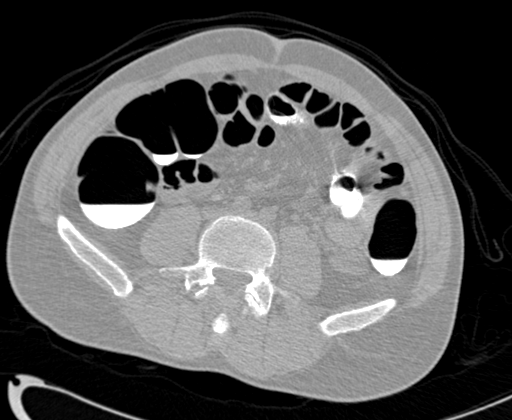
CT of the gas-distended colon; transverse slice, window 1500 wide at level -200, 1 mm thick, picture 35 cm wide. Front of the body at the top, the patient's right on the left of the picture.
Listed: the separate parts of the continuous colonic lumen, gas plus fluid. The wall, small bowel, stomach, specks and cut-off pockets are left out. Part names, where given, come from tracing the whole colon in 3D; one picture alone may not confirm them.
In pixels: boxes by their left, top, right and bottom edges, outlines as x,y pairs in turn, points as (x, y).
Patient supine: fluid settles along the back wall.
Height: about 1 cm below the iliac crests. 3 separate pieces of colon lumen.
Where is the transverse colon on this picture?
On the patient's right, outline (180,80,191,80,202,87,217,130,213,142,200,156,187,157,170,125,178,155,168,164,159,164,140,138,118,129,116,118,133,100,161,89,164,92,168,84), 3.2 cm wide, about 5% fluid, tagged (1070 HU), up to 9 mm deep, fluid at (l=153, t=152, r=178, b=164).
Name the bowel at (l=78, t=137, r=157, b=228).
Ascending colon, 4.5 cm wide, fluid fills about 25%, tagged (870 HU), up to 19 mm deep, fluid at (l=81, t=201, r=152, b=228).
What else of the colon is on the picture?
Junction of the sigmoid and descending colon, on the patient's left, (l=369, t=200, r=415, b=274), 2.9 cm wide, fluid fills about 15%, tagged (1240 HU), up to 12 mm deep, fluid at (l=372, t=257, r=406, b=274).